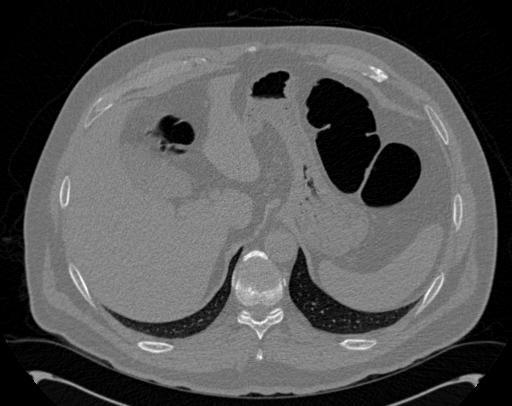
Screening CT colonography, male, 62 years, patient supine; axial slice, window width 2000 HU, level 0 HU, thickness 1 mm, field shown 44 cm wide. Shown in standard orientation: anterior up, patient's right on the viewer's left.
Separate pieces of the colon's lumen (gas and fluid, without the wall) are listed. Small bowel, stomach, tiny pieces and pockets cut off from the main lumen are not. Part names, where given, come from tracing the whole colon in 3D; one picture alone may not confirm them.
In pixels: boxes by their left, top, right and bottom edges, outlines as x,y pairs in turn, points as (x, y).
Height: about 20 cm above the iliac crests. The open lumen of the colon shows in 3 places.
Right colic (hepatic) flexure, on the patient's right, at (l=160, t=116, r=193, b=143): 1.7 cm wide, filled with gas. Splenic flexure running into the transverse colon, on the patient's left, at (l=307, t=79, r=379, b=192): 4.3 cm wide, filled with gas. Splenic flexure, on the patient's left, at (l=361, t=143, r=420, b=206): 3.9 cm wide, gas only.